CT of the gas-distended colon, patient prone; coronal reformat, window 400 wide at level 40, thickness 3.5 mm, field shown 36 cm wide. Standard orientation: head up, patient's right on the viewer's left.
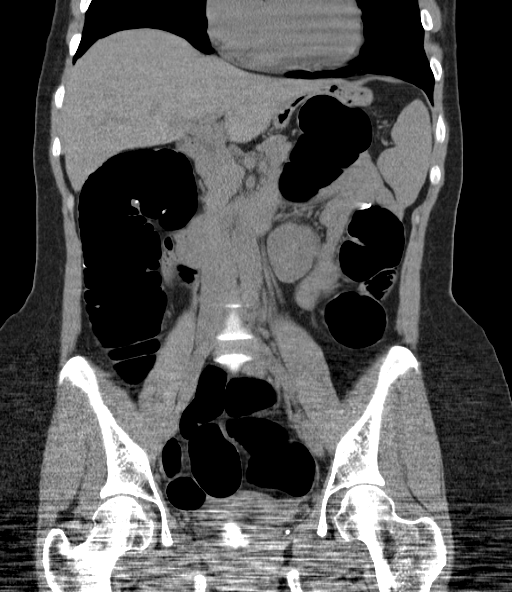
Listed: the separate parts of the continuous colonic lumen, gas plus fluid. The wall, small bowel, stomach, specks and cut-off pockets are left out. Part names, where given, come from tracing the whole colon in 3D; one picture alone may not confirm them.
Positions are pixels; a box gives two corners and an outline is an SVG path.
Colon lumen: 9 pieces.
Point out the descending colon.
On the patient's left, x1=327 y1=294 x2=383 y2=346, 3.2 cm wide, no fluid; on the patient's left, x1=341 y1=208 x2=402 y2=278, 2.5 cm wide, gas only.
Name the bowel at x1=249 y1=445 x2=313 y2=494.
Sigmoid colon, 2.6 cm wide, no fluid.
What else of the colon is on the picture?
Stretch from the hepatic flexure to the upper cecum or lowest ascending colon, on the patient's right, x1=80 y1=150 x2=195 y2=346, 4.6 cm wide, gas-filled, no fluid.
Cecum, on the patient's right, outline M149 341H155L156 348L154 351L137 353L122 357H114L112 355L117 350L146 344Z, 0.8 cm wide, gas-filled, no fluid.
Cecum, on the patient's right, outline M148 356L151 357L149 367L142 375L137 376L135 378L126 376V374L123 371H121V369L118 367L122 363L138 360L139 358Z, 1.2 cm wide, gas only.
Sigmoid colon, near the midline, x1=190 y1=426 x2=239 y2=495, 3.2 cm wide, gas only.
Sigmoid colon near the rectum, near the midline, x1=229 y1=420 x2=281 y2=450, 2.0 cm wide, filled with gas.
Left colic (splenic) flexure running into the transverse colon, on the patient's left, outline M316 96L333 98L347 110L362 112L368 121L370 138L364 149L353 150L356 157L351 162L337 167L339 172L331 180L313 193L295 198L285 193L281 182L287 165L294 163L291 158L302 137L315 135L303 130L300 113Z, 3.3 cm wide, no fluid.